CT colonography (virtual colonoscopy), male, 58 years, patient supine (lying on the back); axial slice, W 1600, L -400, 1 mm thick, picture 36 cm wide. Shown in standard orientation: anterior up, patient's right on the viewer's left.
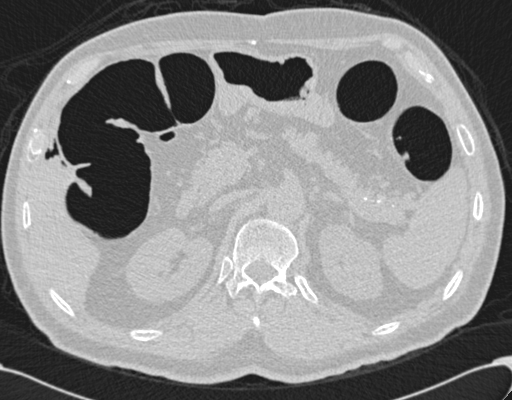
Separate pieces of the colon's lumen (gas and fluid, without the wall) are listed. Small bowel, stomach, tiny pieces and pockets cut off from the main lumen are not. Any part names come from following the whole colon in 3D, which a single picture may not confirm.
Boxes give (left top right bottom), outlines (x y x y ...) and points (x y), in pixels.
Height: about 12 cm above the top of the iliac crests. Colon lumen: 3 pieces.
Stretch from the transverse colon to the ascending colon, on the patient's right, at outline (179 53 193 55 209 68 214 85 211 103 198 119 182 122 175 118 174 124 160 130 140 128 122 117 104 121 138 135 135 142 142 145 149 159 150 179 142 221 122 236 103 236 76 220 67 207 66 197 73 183 90 198 93 192 77 175 78 169 91 163 73 164 63 152 58 136 62 111 94 76 129 60 152 64 155 85 170 111 170 96 159 63 163 57): 4.3 cm wide, no fluid. Transverse colon, on the patient's left, at (337 61 396 121): 4.0 cm wide, gas-filled, no fluid. Descending colon near the splenic flexure, on the patient's left, at (393 107 451 179): 3.3 cm wide, no fluid.
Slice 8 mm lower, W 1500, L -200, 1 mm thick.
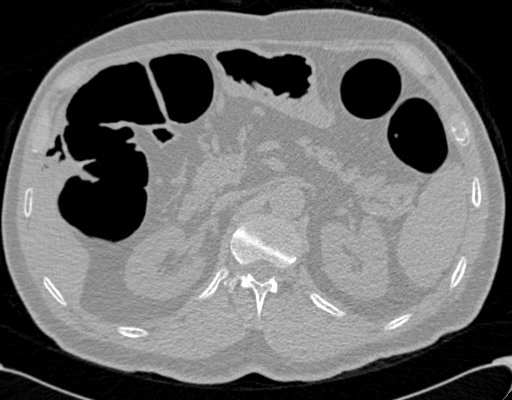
The open lumen of the colon shows in 4 places.
Hepatic flexure running into the upper cecum or lowest ascending colon, on the patient's right, at outline (135 62 144 68 164 121 138 123 120 119 97 124 112 130 129 128 132 136 124 141 134 144 133 150 143 154 147 169 146 184 142 187 146 197 142 219 130 234 113 241 86 234 60 211 59 197 70 178 76 176 90 183 100 179 84 168 96 158 75 159 64 133 69 125 67 109 78 90 109 67): 4.4 cm wide, no fluid. Transverse colon, on the patient's right, at (150 54 212 122): 3.7 cm wide, gas-filled, no fluid. Transverse colon, on the patient's left, at (341 59 400 118): 3.9 cm wide, no fluid. Descending colon near the splenic flexure, on the patient's left, at (388 98 446 172): 3.9 cm wide, no fluid.
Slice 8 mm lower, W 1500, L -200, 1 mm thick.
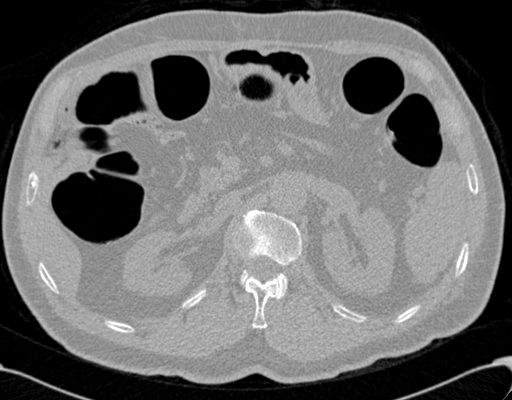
The open lumen of the colon shows in 8 places.
Ascending colon near the cecum, on the patient's right, at (52 170 143 242): 4.4 cm wide, filled with gas. Hepatic flexure, on the patient's right, at (76 73 142 123): 3.1 cm wide, filled with gas. Hepatic flexure, on the patient's right, at (81 128 105 149): 1.4 cm wide, no fluid. Hepatic flexure, on the patient's right, at (97 152 137 173): 1.4 cm wide, filled with gas. Transverse colon, on the patient's right, at (152 56 208 119): 3.8 cm wide, no fluid. Transverse colon, near the midline, at (242 76 270 98): 1.4 cm wide, filled with gas. Transverse colon, on the patient's left, at (343 58 403 113): 3.6 cm wide, no fluid. Descending colon near the splenic flexure, on the patient's left, at (387 94 441 165): 3.2 cm wide, gas-filled, no fluid.